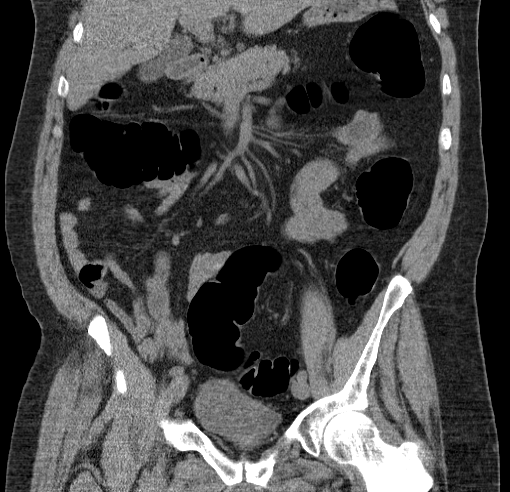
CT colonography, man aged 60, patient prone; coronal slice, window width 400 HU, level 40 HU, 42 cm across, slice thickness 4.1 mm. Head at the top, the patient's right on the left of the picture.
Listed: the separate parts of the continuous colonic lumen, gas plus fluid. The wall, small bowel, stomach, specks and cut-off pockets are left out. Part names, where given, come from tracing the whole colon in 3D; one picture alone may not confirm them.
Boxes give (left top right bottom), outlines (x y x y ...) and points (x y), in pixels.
The open lumen of the colon shows in 10 places.
| Part | Side | Place | Width | Content |
| --- | --- | --- | --- | --- |
| transverse colon | on the patient's right | (71 115 99 150) | 1.9 cm | gas only |
| transverse colon | on the patient's right | (85 123 197 185) | 3.6 cm | filled with gas |
| sigmoid colon | near the midline | outline (248 248 270 251 274 264 255 285 249 316 243 322 234 317 230 320 237 336 233 342 237 351 235 363 227 367 205 363 195 350 190 332 191 304 204 285 221 285 220 278 231 259) | 3.5 cm | filled with gas |
| sigmoid colon | near the midline | (244 370 253 386) | 0.6 cm | no fluid |
| sigmoid colon | near the midline | (253 358 287 394) | 1.9 cm | gas-filled, no fluid |
| transverse colon | on the patient's left | (292 90 307 108) | 1.2 cm | gas only |
| transverse colon | on the patient's left | (309 88 317 101) | 0.6 cm | gas only |
| sigmoid-descending junction | on the patient's left | (337 250 376 295) | 3.0 cm | gas only |
| descending colon running into the left colic (splenic) flexure | on the patient's left | (351 15 423 96) | 4.0 cm | no fluid |
| descending colon | on the patient's left | (357 159 411 226) | 3.3 cm | no fluid |